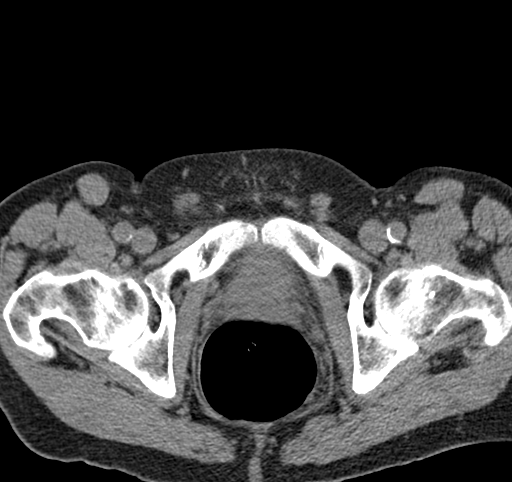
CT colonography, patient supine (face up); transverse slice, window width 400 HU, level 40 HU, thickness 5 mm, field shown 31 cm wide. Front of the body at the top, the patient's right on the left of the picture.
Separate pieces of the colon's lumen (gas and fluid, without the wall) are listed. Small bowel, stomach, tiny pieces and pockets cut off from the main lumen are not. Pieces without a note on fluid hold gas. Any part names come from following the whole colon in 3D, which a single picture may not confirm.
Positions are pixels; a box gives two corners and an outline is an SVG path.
The slice lies about 17 cm below the top of the iliac crests. The open lumen of the colon shows in one place.
1. Rectum, across the midline: x1=202 y1=324 x2=314 y2=418; 5.6 cm wide.